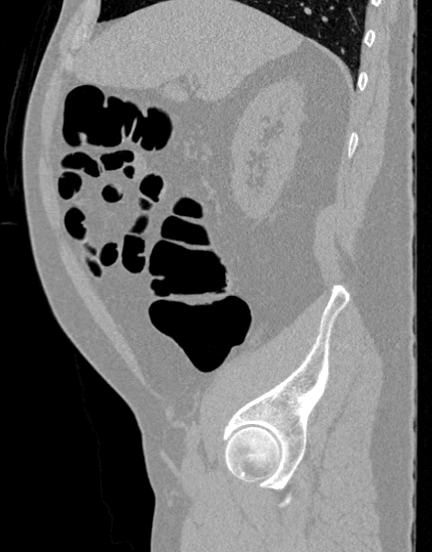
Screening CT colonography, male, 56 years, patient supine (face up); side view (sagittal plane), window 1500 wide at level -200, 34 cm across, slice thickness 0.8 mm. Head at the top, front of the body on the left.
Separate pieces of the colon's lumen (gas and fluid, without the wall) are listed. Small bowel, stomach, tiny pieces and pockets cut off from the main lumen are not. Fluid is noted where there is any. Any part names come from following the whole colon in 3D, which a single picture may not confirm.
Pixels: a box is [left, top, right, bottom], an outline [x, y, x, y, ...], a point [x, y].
The plane lies 6 cm right of the midline. The open lumen of the colon shows in 5 places.
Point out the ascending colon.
Ascending colon near the cecum, [161, 216, 208, 244], 1.8 cm wide; [174, 198, 201, 217], 1.4 cm wide.
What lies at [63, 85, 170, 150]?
Transverse colon running into the hepatic flexure, 2.9 cm wide.
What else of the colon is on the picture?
Cecum near the ascending colon, [149, 241, 225, 295], 3.4 cm wide.
Cecum, outline [228, 296, 235, 296, 247, 305, 249, 325, 243, 340, 232, 345, 222, 362, 209, 371, 196, 367, 184, 349, 153, 324, 149, 313, 150, 306, 159, 300, 195, 306, 210, 305], 4.3 cm wide.